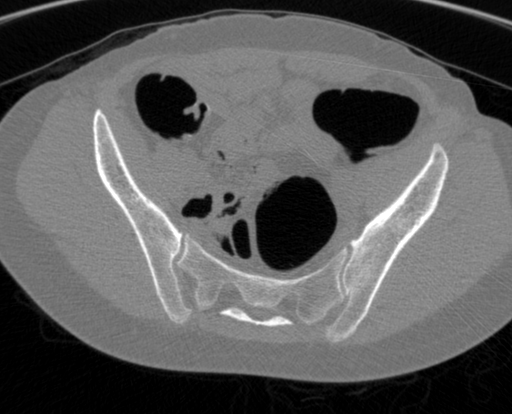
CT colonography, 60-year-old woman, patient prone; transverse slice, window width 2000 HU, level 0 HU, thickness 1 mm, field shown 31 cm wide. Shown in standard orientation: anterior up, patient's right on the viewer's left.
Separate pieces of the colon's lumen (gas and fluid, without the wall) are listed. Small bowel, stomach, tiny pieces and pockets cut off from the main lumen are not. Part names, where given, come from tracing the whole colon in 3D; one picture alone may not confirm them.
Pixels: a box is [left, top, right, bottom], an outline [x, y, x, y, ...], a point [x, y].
Height: about 6 cm below the iliac crests. The open lumen of the colon shows in 3 places.
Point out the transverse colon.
On the patient's left, [313, 89, 417, 160], 3.5 cm wide, no fluid.
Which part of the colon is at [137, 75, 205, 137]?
Cecum, 2.7 cm wide, no fluid.
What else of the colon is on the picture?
Rectosigmoid region, [256, 177, 335, 268], 4.3 cm wide, gas only.